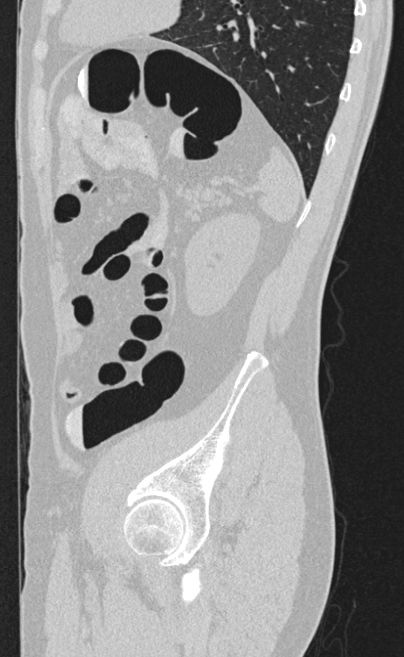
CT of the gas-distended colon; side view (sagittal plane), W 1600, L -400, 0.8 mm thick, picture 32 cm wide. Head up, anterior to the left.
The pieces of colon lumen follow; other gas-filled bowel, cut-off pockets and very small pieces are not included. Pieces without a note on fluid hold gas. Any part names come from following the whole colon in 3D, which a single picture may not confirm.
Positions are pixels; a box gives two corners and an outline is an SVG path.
The fluid lies against the anterior wall of the bowel, so the patient is prone.
The plane lies 7 cm left of the midline. Colon lumen: 3 pieces.
Loop of colon at outline M168 351L177 355L183 365L177 389L146 418L95 445L76 448L63 431L67 415L105 391L134 382L144 386L143 368Z: 3.3 cm wide, about 15% fluid, about 160 HU, up to 18 mm deep, fluid at x1=63 y1=406 x2=85 y2=449. Loop of colon at x1=78 y1=49 x2=139 y2=112: 4.1 cm wide, 10% of it is fluid, contrast-tagged, about 400 HU, up to 9 mm deep, fluid at x1=78 y1=65 x2=89 y2=103. Loop of colon at outline M167 49L203 65L237 91L239 118L228 134L212 142L216 150L209 157L193 159L168 154L169 137L199 107L196 105L181 116L172 110L169 92L164 94L163 105H155L148 98L145 62L153 52Z: 3.5 cm wide, 5% of it is fluid, about 100 HU, up to 16 mm deep, fluid at x1=168 y1=126 x2=187 y2=158.